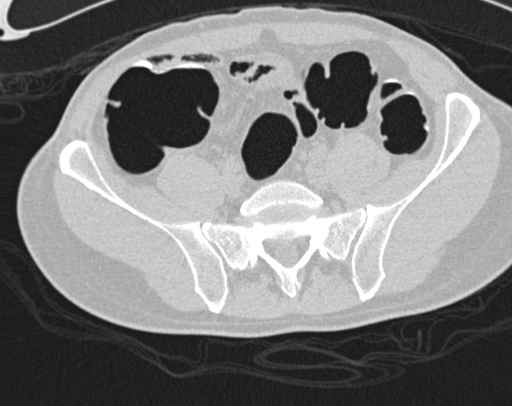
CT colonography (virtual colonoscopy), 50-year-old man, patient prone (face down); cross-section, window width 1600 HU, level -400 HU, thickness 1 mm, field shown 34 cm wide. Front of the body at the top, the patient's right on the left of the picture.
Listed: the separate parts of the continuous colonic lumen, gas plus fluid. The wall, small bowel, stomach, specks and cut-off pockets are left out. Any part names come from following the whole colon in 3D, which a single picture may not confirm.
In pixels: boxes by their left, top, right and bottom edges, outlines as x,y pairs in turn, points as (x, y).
Height: about 5 cm below the iliac crests. The open lumen of the colon shows in 5 places.
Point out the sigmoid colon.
Near the midline, (l=242, t=113, r=296, b=178), 3.0 cm wide, no fluid.
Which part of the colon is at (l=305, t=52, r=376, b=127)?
Transverse colon, 3.1 cm wide, gas only.
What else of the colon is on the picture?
Cecum near the ascending colon, on the patient's right, (l=106, t=61, r=217, b=172), 4.7 cm wide, under 5% fluid, contrast-tagged, about 600 HU, up to 7 mm deep, fluid at (l=131, t=61, r=152, b=71) and (l=179, t=64, r=199, b=68).
Junction of the sigmoid and descending colon, on the patient's left, (l=381, t=79, r=400, b=96), 0.7 cm wide, gas only.
Junction of the sigmoid and descending colon, on the patient's left, (l=381, t=95, r=425, b=153), 2.6 cm wide, filled with gas.